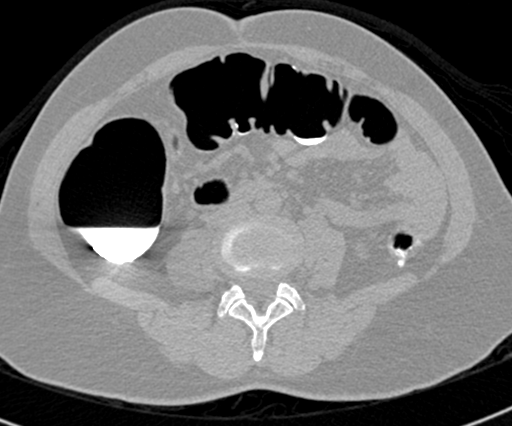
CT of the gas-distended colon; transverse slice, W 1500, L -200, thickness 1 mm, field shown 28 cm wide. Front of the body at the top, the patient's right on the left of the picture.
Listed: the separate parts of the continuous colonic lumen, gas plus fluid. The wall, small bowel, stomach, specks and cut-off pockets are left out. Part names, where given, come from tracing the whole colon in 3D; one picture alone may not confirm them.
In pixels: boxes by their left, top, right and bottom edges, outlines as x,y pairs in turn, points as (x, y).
Position: supine (face up), as the fluid layers on the posterior side.
Height: about 3 cm above the top of the iliac crests. 3 separate pieces of colon lumen.
| Part | Side | Place | Width | Content |
| --- | --- | --- | --- | --- |
| upper cecum or lowest ascending colon | on the patient's right | (l=59, t=119, r=165, b=264) | 5.4 cm | about 20% fluid, tagged (1520 HU), up to 22 mm deep, fluid at (l=73, t=225, r=157, b=264) |
| transverse colon | across the midline | outline (237,53,264,63,258,82,262,101,274,84,278,64,289,65,305,77,323,77,329,92,335,81,342,107,334,125,326,118,321,121,325,138,304,144,295,139,290,128,278,133,273,124,267,132,262,126,256,127,254,116,247,118,249,129,240,131,236,119,230,117,226,121,231,129,227,137,209,135,216,147,196,146,188,135,188,119,176,103,171,82,184,71,216,57,223,64,227,56) | 3.4 cm | under 5% fluid, contrast-tagged, about 1540 HU, up to 6 mm deep, fluid at (l=294, t=134, r=325, b=144) |
| descending colon | on the patient's left | (l=395, t=234, r=411, b=248) | 0.7 cm | filled with gas |
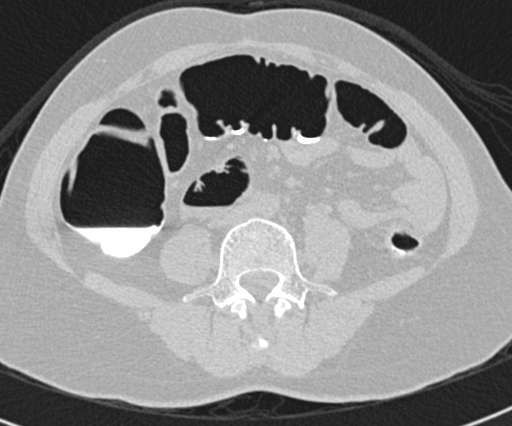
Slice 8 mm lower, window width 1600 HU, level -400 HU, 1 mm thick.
The open lumen of the colon shows in 4 places.
| Part | Side | Place | Width | Content |
| --- | --- | --- | --- | --- |
| cecum | on the patient's right | (l=61, t=135, r=163, b=256) | 4.8 cm | fluid fills about 20%, contrast-tagged, about 1120 HU, up to 18 mm deep, fluid at (l=74, t=224, r=158, b=256) |
| cecum | on the patient's right | (l=101, t=109, r=143, b=128) | 0.9 cm | gas-filled, no fluid |
| transverse colon | across the midline | (l=180, t=55, r=327, b=142) | 3.6 cm | under 5% fluid, tagged bright, near 1190 HU, up to 7 mm deep, fluid at (l=232, t=123, r=245, b=134) and (l=295, t=130, r=320, b=142) |
| descending colon | on the patient's left | (l=392, t=235, r=417, b=248) | 0.7 cm | gas-filled, no fluid |
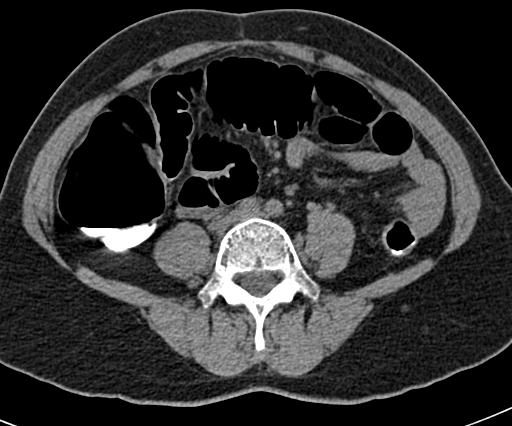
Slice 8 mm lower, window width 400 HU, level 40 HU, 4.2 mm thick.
4 separate pieces of colon lumen.
| Part | Side | Place | Width | Content |
| --- | --- | --- | --- | --- |
| cecum | on the patient's right | outline (105,114,113,118,118,131,136,144,146,169,161,185,162,205,156,215,127,224,113,223,111,227,115,230,91,235,64,215,60,199,67,178,78,191,80,150,95,121) | 3.9 cm | 5% of it is fluid, tagged (630 HU), up to 7 mm deep, fluid at (l=78, t=224, r=116, b=235) |
| cecum | on the patient's right | outline (123,98,136,103,144,112,149,120,153,132,152,138,149,138,141,133,133,125,129,118,124,116,119,110,113,106,118,100) | 0.9 cm | gas-filled, no fluid |
| transverse colon | near the midline | (l=208, t=59, r=311, b=136) | 3.3 cm | no fluid |
| descending colon | on the patient's left | (l=388, t=230, r=412, b=248) | 0.9 cm | filled with gas |